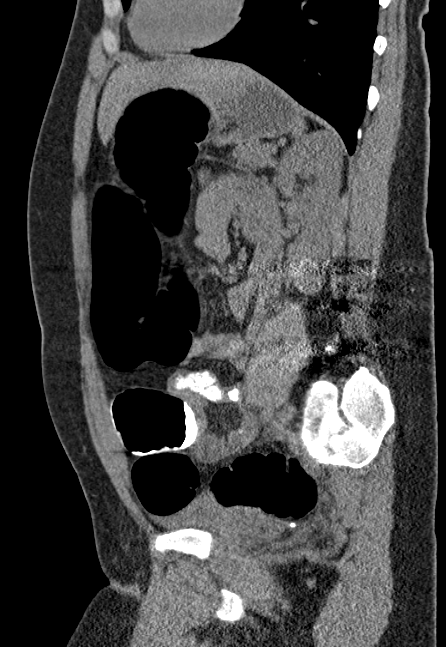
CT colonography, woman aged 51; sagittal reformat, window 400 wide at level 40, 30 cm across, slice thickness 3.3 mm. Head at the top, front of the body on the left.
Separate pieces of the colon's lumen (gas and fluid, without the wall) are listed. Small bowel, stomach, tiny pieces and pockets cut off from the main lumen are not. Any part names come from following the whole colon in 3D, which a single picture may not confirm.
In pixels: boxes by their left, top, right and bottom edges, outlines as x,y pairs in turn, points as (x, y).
The fluid lies against the back wall of the bowel, so the patient is supine (face up).
The plane lies 5 cm left of the midline. Colon lumen: 5 pieces.
1. Colonic loop: outline (107,191,136,202,158,248,154,287,146,306,129,320,134,324,133,330,146,330,151,314,160,306,162,292,171,292,174,284,184,284,193,294,195,324,184,326,190,340,177,362,164,363,149,357,119,369,105,361,93,325,92,304,95,207,100,195); 4.4 cm wide; no fluid.
2. Colonic loop: (l=113, t=391, r=196, b=451); 3.7 cm wide; fluid fills about 10%, contrast-tagged, about 920 HU, fluid at (l=177, t=400, r=196, b=448).
3. Colonic loop: (l=116, t=92, r=205, b=225); 5.0 cm wide; filled with gas.
4. Colonic loop: (l=133, t=455, r=197, b=513); 3.5 cm wide; gas-filled, no fluid.
5. Colonic loop: (l=214, t=454, r=314, b=515); 3.1 cm wide; gas only.